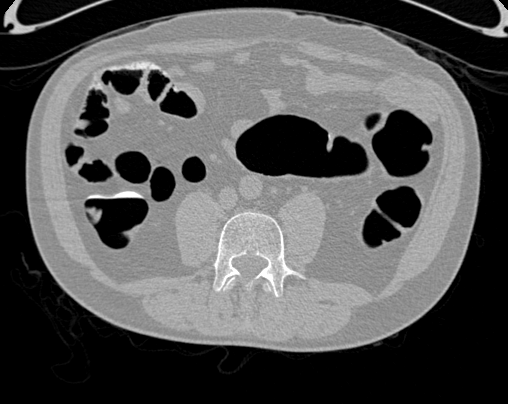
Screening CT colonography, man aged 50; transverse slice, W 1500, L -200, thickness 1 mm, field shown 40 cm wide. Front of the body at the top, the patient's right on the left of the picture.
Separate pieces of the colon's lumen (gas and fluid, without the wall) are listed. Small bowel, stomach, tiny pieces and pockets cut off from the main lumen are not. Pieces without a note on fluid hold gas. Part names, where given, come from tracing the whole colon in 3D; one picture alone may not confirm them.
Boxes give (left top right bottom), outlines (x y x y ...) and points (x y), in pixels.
Patient prone (face down): fluid settles along the front wall.
Height: about 4 cm above the top of the iliac crests. The open lumen of the colon shows in 6 places.
1. Ascending colon, on the patient's right: outline (126 191 139 194 146 203 147 210 139 223 119 233 127 241 124 246 115 248 102 240 94 225 101 219 103 210 94 205 86 206 85 203 91 195 114 195); 2.8 cm wide; about 15% fluid, contrast-tagged, about 650 HU, up to 7 mm deep, fluid at (89 191 142 199).
2. Sigmoid colon, on the patient's left: (236 115 366 176); 4.5 cm wide.
3. Descending colon, on the patient's left: outline (372 211 375 211 385 219 399 232 399 235 389 240 382 238 380 240 381 243 377 245 372 246 368 244 364 238 363 231 365 221); 1.9 cm wide.
4. Sigmoid colon, on the patient's left: (366 115 378 128); 0.6 cm wide.
5. Sigmoid colon, on the patient's left: (372 110 431 175); 3.6 cm wide.
6. Descending colon, on the patient's left: (376 187 420 226); 2.6 cm wide.
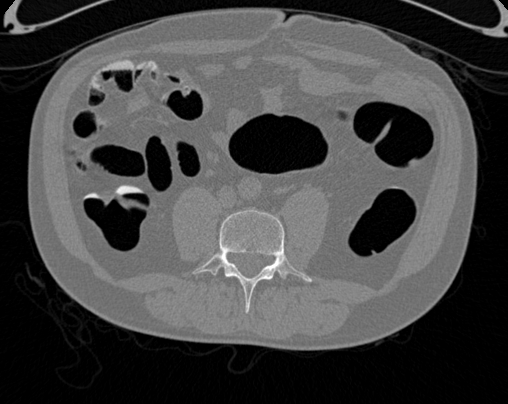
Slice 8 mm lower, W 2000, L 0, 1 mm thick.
4 separate pieces of colon lumen.
1. Cecum-ascending junction, on the patient's right: outline (121 186 138 188 148 202 147 204 123 195 115 198 127 211 135 208 145 212 138 226 137 242 125 250 113 247 109 243 102 229 87 214 84 206 85 196 96 194 106 207 111 202 110 195); 2.8 cm wide; 15% of it is fluid, tagged bright, near 720 HU, up to 12 mm deep, fluid at (110 186 141 200) and (85 194 99 199).
2. Sigmoid colon, near the midline: (229 114 326 173); 4.5 cm wide.
3. Descending colon, on the patient's left: outline (389 189 401 190 411 199 415 209 413 220 382 250 377 252 371 249 370 254 360 255 350 246 350 235 376 198); 3.3 cm wide.
4. Sigmoid colon, on the patient's left: (354 102 432 165); 3.3 cm wide.
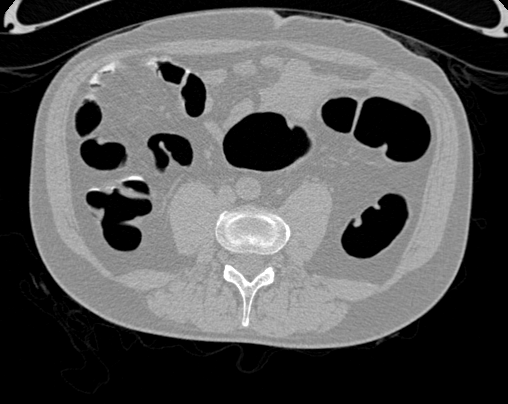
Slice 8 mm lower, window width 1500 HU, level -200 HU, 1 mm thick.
Colon lumen: 6 pieces.
1. Cecum-ascending junction, on the patient's right: outline (110 186 126 198 145 199 150 203 151 207 147 213 119 222 120 225 136 228 140 232 140 240 132 249 121 250 107 241 102 226 105 209 102 206 93 206 87 201 87 194 91 188 107 187 103 193 110 195 113 192); 2.1 cm wide; under 5% fluid, up to 5 mm deep, fluid at (95 187 107 192).
2. Cecum, on the patient's right: outline (131 176 138 176 141 178 141 181 146 185 148 189 147 193 136 190 124 184 124 179); 1.0 cm wide; 30% of it is fluid, contrast-tagged, about 440 HU, up to 5 mm deep, fluid at (124 176 141 181).
3. Sigmoid colon, near the midline: (223 113 308 170); 4.5 cm wide.
4. Sigmoid colon, on the patient's left: (322 98 356 132); 2.3 cm wide.
5. Descending colon, on the patient's left: outline (388 194 397 195 404 200 407 215 401 229 386 246 370 256 359 257 349 254 342 244 342 237 348 225 352 221 353 227 359 227 363 222 361 215 365 210 370 207 379 210 381 208 379 200); 2.7 cm wide.
6. Sigmoid colon, on the patient's left: (354 97 429 161); 3.5 cm wide.